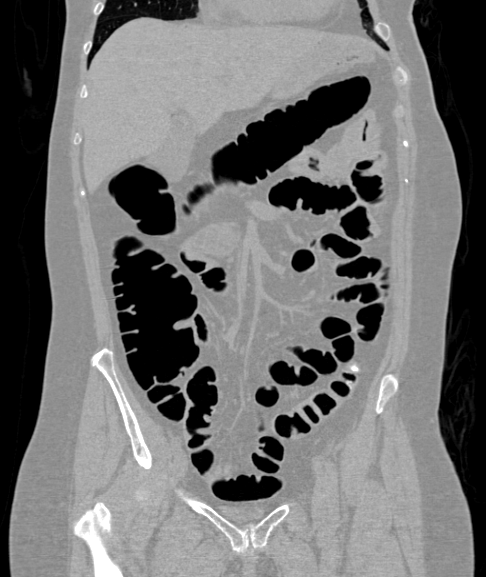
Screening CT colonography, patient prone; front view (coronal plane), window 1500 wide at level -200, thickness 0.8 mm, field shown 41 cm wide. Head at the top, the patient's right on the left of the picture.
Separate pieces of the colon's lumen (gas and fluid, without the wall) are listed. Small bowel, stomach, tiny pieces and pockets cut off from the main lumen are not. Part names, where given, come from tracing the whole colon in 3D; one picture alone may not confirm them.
Boxes give (left top right bottom), outlines (x y x y ...) and points (x y), in pixels.
8 separate pieces of colon lumen.
Colon, on the patient's right, at (109 166 174 234): 3.6 cm wide, gas-filled, no fluid. Colon, on the patient's right, at outline (124 238 139 243 127 256 146 249 154 251 163 261 150 268 172 266 175 271 170 277 184 276 191 288 189 293 196 298 191 314 171 327 191 328 197 356 189 366 179 367 168 381 160 382 153 375 153 383 145 389 138 383 127 358 138 348 126 351 122 339 139 329 121 331 118 318 119 312 135 315 135 305 117 308 116 299 124 293 115 294 114 288 124 283 114 284 112 279 113 270 120 267 116 264 115 249): 4.3 cm wide, gas only. Colon, on the patient's right, at (190 188 203 201): 0.7 cm wide, gas-filled, no fluid. Colon, on the patient's left, at outline (355 77 365 77 369 84 366 100 356 112 327 127 279 167 271 171 266 168 263 178 255 175 253 183 220 175 215 179 214 155 231 143 237 146 239 135 246 137 250 124 263 122 276 109 285 112 287 107 307 101 315 90): 4.0 cm wide, gas-filled, no fluid. Colon, on the patient's left, at outline (295 413 309 427 309 429 306 432 299 431 298 428 292 424 289 427 289 436 281 435 277 431 275 426 277 417 280 415 286 415 289 418 292 418): 1.3 cm wide, gas only. Colon, on the patient's left, at (304 406 318 422): 0.6 cm wide, gas only. Colon, on the patient's left, at outline (320 394 327 395 334 401 335 404 328 410 327 413 324 414 321 408 314 401 316 396): 1.2 cm wide, gas only. Colon, on the patient's left, at (331 382 348 395): 0.9 cm wide, filled with gas.